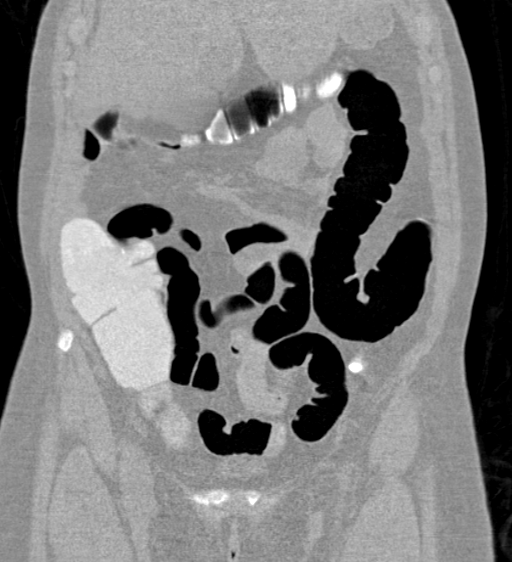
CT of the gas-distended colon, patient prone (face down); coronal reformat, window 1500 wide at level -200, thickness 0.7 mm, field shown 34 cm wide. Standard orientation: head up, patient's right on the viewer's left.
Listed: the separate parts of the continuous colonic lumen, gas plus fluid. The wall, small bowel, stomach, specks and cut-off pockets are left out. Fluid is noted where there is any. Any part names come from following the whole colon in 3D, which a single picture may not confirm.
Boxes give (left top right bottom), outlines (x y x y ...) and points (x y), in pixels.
3 separate pieces of colon lumen.
1. Cecum near the ascending colon, on the patient's right: outline (79 219 93 221 125 251 131 251 135 241 149 241 153 246 153 252 137 263 154 260 153 273 163 279 152 290 171 333 171 359 164 381 122 381 107 360 95 326 63 284 61 230); 4.9 cm wide; fluid-filled, almost no gas, tagged bright, near 310 HU.
2. Transverse colon, near the midline: outline (272 85 291 86 297 91 292 110 281 111 278 116 271 118 253 132 242 133 230 141 208 138 206 131 218 113 227 111 238 102 251 100 252 94 255 96 256 92); 2.1 cm wide; part gas, part fluid.
3. Transverse colon, on the patient's left: outline (357 71 393 92 407 155 399 179 388 184 389 197 374 199 379 211 357 236 354 271 342 281 356 279 355 298 367 304 365 277 380 270 379 260 411 223 426 226 430 253 416 308 375 341 330 330 313 298 311 260 321 223 334 208 329 199 345 177 352 140 369 133 352 126 340 90 321 96 316 88 331 75); 3.4 cm wide; a little fluid, tagged (610 HU), fluid at (316 75 347 94).